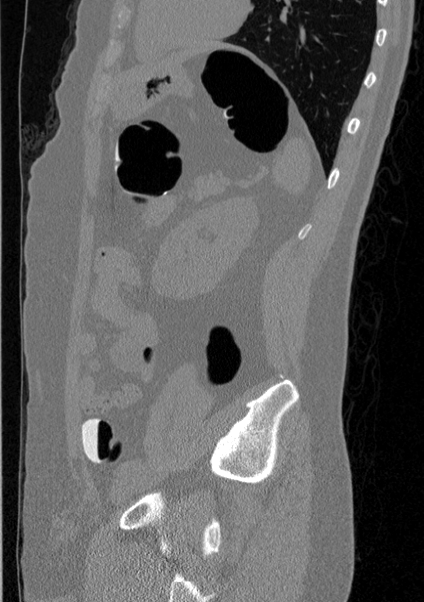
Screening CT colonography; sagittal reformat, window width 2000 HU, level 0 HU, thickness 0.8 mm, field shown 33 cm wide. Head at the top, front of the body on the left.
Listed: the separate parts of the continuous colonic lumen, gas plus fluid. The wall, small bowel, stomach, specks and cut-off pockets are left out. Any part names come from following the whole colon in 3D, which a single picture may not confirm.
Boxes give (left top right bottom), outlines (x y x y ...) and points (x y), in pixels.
The fluid lies against the front wall of the bowel, so the patient is prone (lying on the front).
The plane lies 6 cm left of the midline. The open lumen of the colon shows in 4 places.
1. Sigmoid colon: (82 419 119 462); 2.1 cm wide; 60% of it is fluid, contrast-tagged, about 740 HU, up to 16 mm deep, fluid at (82 419 101 462).
2. Transverse colon: (118 121 180 195); 3.7 cm wide; gas, with bright residue at its wall.
3. Descending colon running into the splenic flexure: outline (215 51 244 55 282 89 287 99 287 124 269 151 255 151 239 140 228 123 234 118 227 114 233 105 224 108 218 105 205 87 202 75); 4.2 cm wide; filled with gas.
4. Descending colon near the sigmoid colon: (207 327 240 383); 2.5 cm wide; gas only.